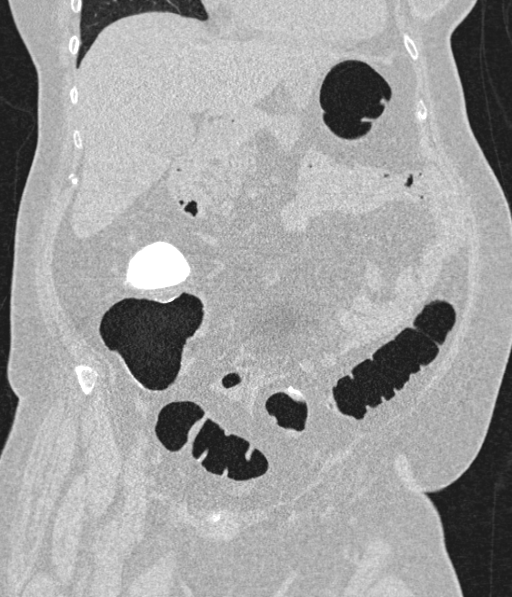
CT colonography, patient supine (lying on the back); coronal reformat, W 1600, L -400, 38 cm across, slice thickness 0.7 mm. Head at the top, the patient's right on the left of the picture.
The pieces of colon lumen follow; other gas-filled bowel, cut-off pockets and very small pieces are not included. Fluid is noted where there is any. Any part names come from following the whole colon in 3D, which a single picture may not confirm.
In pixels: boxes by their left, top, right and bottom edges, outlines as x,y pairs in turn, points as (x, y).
Colon lumen: 7 pieces.
| Part | Side | Place | Width | Content |
| --- | --- | --- | --- | --- |
| colonic loop | on the patient's right | outline (183,293,200,302,201,319,185,338,179,368,171,382,161,389,149,388,132,373,121,353,106,344,100,330,102,319,115,304,126,299,172,302) | 5.0 cm | gas, with bright residue at its wall |
| colonic loop | on the patient's right | (l=126, t=242, r=190, b=288) | 3.4 cm | fluid-filled, almost no gas, contrast-tagged, about 1360 HU |
| colonic loop | on the patient's right | (l=156, t=402, r=203, b=449) | 2.4 cm | gas |
| colonic loop | on the patient's right | outline (208,419,218,426,225,436,234,435,248,443,244,453,246,461,251,459,255,449,258,450,267,462,264,472,241,480,228,476,227,466,221,473,207,470,202,462,208,452,196,457,193,449,196,436) | 2.3 cm | almost all gas |
| colonic loop | on the patient's left | (l=266, t=393, r=306, b=430) | 1.9 cm | gas |
| colonic loop | on the patient's left | (l=320, t=60, r=390, b=138) | 4.2 cm | gas |
| colonic loop | on the patient's left | outline (441,302,451,306,454,321,443,341,432,341,437,348,435,356,410,372,401,387,393,387,393,396,386,399,381,394,379,403,365,404,362,417,343,413,333,390,338,380,346,376,353,379,357,365,372,361,377,350,394,341,405,329,417,332,414,322,424,308) | 2.9 cm | gas |